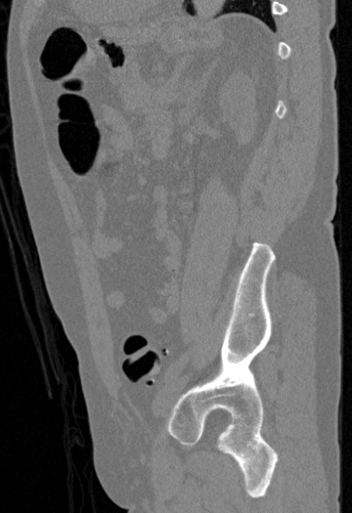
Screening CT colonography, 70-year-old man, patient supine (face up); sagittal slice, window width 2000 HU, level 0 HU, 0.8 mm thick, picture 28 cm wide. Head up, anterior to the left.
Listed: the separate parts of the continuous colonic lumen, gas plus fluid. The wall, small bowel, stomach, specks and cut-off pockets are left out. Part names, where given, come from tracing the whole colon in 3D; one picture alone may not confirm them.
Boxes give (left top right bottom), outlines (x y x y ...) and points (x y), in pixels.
The plane lies 5 cm left of the midline. Colon lumen: 5 pieces.
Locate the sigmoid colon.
Outline (149 351 155 354 152 366 146 373 134 381 125 373 123 369 124 362 127 359 128 364 131 365 133 362 138 360), 1.2 cm wide, filled with gas; (124 336 146 353), 1.1 cm wide, gas only.
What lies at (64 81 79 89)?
Transverse colon, 0.7 cm wide, filled with gas.
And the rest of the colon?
Transverse colon, (41 28 85 78), 2.7 cm wide, no fluid.
Transverse colon, (58 94 98 172), 3.0 cm wide, gas-filled, no fluid.